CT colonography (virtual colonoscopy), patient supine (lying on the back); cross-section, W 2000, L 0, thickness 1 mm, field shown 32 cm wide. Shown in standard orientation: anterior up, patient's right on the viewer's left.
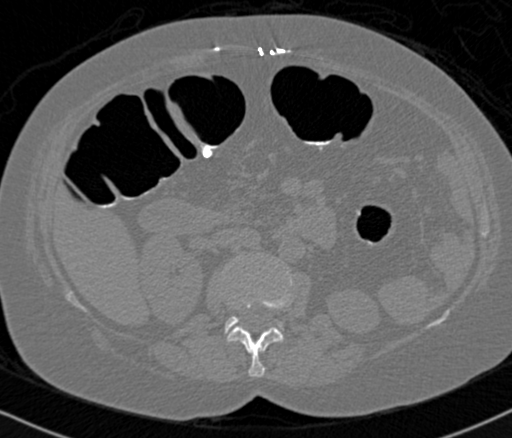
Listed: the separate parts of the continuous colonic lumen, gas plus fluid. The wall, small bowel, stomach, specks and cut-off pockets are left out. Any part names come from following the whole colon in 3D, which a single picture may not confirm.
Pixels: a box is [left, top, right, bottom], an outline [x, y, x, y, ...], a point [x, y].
Level: about 9 cm above the iliac crests. The open lumen of the colon shows in 5 places.
| Part | Side | Place | Width | Content |
| --- | --- | --- | --- | --- |
| colonic loop | on the patient's right | outline [119, 95, 139, 98, 148, 125, 179, 163, 173, 172, 160, 176, 153, 186, 137, 195, 123, 194, 101, 173, 114, 198, 98, 203, 65, 171, 83, 134, 92, 126, 101, 125, 99, 111] | 4.1 cm | gas-filled; some tagged residue lies along the wall |
| colonic loop | on the patient's right | outline [149, 89, 159, 92, 162, 95, 165, 110, 174, 126, 194, 147, 195, 154, 193, 157, 186, 157, 156, 122, 144, 96, 145, 92] | 1.1 cm | filled with gas |
| colonic loop | on the patient's right | [169, 76, 244, 144] | 3.5 cm | gas-filled; some tagged residue lies along the wall |
| colonic loop | on the patient's left | [271, 66, 372, 145] | 3.7 cm | under 5% fluid, tagged (750 HU), up to 4 mm deep, fluid at [305, 139, 329, 145] |
| colonic loop | on the patient's left | [357, 206, 390, 240] | 1.9 cm | gas-filled, no fluid |